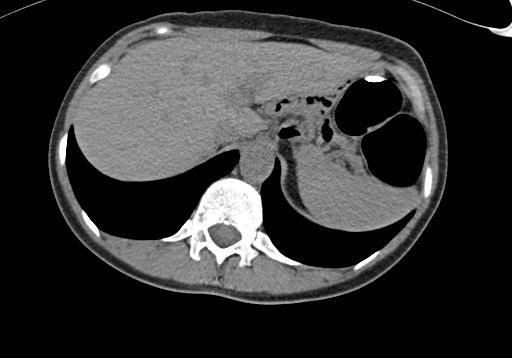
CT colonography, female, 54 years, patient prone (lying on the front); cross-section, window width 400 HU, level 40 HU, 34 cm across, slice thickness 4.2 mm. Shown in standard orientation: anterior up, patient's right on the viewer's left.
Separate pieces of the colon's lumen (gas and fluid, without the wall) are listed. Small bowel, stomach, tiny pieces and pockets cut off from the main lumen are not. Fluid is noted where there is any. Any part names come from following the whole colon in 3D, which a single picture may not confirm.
Positions are pixels; a box gives two corners and an outline is an SVG path.
Height: about 13 cm above the top of the iliac crests. 2 separate pieces of colon lumen.
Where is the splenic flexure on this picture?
On the patient's left, outline M369 76L382 77L392 84L399 95V105L391 113L366 124L361 132L354 134L346 132L337 122L338 107L349 89Z, 2.8 cm wide, 5% of it is fluid, tagged bright, near 1090 HU, up to 5 mm deep, fluid at x1=364 y1=76 x2=385 y2=82; descending colon running into the splenic flexure, on the patient's left, x1=363 y1=116 x2=424 y2=183, 3.6 cm wide.